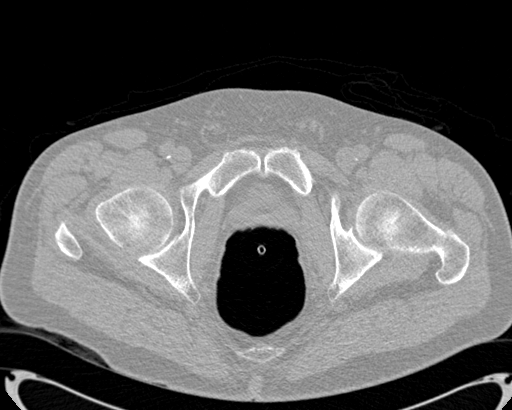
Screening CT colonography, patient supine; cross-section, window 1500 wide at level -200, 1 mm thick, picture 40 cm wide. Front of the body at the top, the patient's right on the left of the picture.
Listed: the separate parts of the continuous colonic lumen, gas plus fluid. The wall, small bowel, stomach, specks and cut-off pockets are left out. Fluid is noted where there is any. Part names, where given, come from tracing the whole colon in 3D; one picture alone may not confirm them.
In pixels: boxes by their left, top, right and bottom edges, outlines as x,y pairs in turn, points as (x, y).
Level: about 15 cm below the top of the iliac crests. Colon lumen: one piece.
1. Rectum, across the midline: (l=217, t=228, r=304, b=335); 6.5 cm wide.
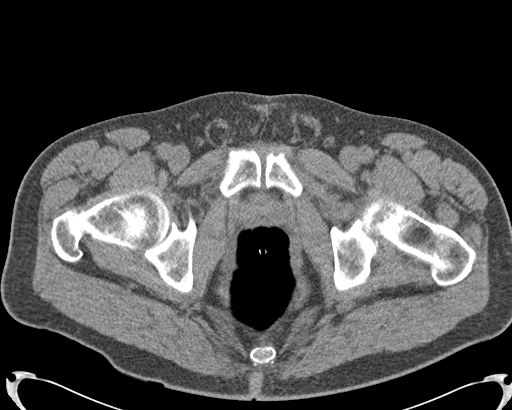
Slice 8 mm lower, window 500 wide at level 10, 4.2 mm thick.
The open lumen of the colon shows in one place.
1. Rectum, near the midline: (l=234, t=230, r=291, b=327); 4.1 cm wide.
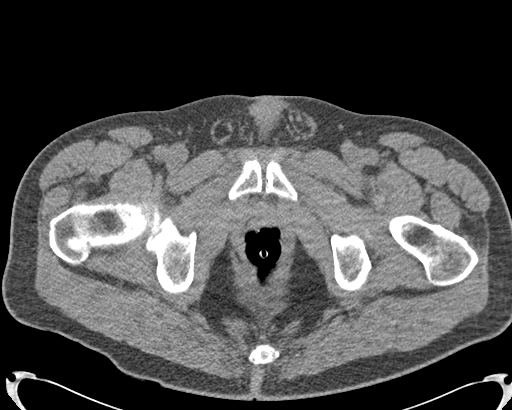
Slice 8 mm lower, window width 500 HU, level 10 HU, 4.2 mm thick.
The open lumen of the colon shows in one place.
1. Rectum, near the midline: (l=247, t=230, r=278, b=263); 2.2 cm wide.